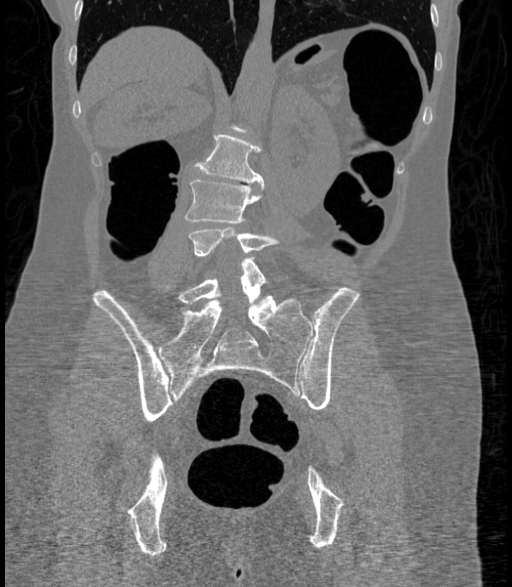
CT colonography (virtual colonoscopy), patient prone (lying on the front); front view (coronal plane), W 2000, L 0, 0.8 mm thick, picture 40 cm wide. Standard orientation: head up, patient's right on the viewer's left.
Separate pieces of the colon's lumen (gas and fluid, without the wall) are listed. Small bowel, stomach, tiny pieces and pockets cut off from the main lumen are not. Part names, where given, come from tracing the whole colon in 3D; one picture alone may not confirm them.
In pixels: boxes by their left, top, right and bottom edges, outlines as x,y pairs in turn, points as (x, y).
8 separate pieces of colon lumen.
1. Hepatic flexure running into the ascending colon, on the patient's right: (l=107, t=140, r=179, b=259); 4.8 cm wide; filled with gas.
2. Rectum, near the midline: (l=188, t=445, r=282, b=507); 4.8 cm wide; filled with gas.
3. Upper rectum or lowest sigmoid colon: (l=197, t=379, r=243, b=440); 3.2 cm wide; no fluid.
4. Sigmoid colon, near the midline: outline (263,394,272,396,286,415,286,419,296,426,297,440,288,450,284,450,278,444,258,440,251,432,252,415,259,404,256,396); 2.8 cm wide; gas only.
5. Descending colon, on the patient's left: outline (343,172,359,183,363,191,359,195,360,200,364,204,370,200,367,207,377,206,382,210,382,227,371,243,360,243,344,229,340,229,342,225,337,223,324,206,328,191,338,175); 2.8 cm wide; filled with gas.
6. Descending colon, on the patient's left: (l=334, t=241, r=354, b=254); 0.7 cm wide; no fluid.
7. Descending colon running into the left colic (splenic) flexure, on the patient's left: (l=344, t=30, r=421, b=144); 5.5 cm wide; no fluid.
8. Descending colon, on the patient's left: (l=352, t=152, r=393, b=197); 2.5 cm wide; no fluid.